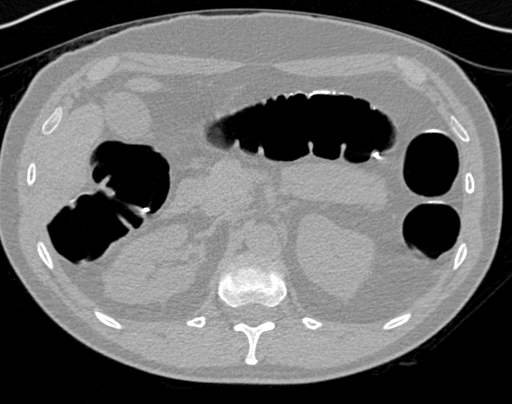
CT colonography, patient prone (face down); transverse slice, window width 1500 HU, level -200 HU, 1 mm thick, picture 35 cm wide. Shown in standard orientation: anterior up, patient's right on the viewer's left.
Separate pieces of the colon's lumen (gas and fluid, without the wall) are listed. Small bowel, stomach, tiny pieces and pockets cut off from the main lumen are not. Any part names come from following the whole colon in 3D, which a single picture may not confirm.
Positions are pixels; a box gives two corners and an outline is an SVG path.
Height: about 14 cm above the top of the iliac crests. Colon lumen: 4 pieces.
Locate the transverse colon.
Transverse colon running into the right colic (hepatic) flexure, on the patient's right, outline M108 141L148 146L158 153L168 165L167 193L154 212H150L149 205L124 202L141 219L140 224L134 227L117 213L128 230L126 233L111 241L97 257L73 262L56 249L48 225L64 207L73 210L83 195L100 192L109 199L116 195L107 185L112 176L109 173L98 182L93 177L99 163L94 160L95 152Z, 3.9 cm wide, gas-filled; some tagged residue lies along the wall; on the patient's left, x1=217 y1=90 x2=391 y2=162, 3.9 cm wide, under 5% fluid, tagged bright, near 430 HU, fluid at x1=307 y1=90 x2=342 y2=98; on the patient's left, x1=404 y1=129 x2=458 y2=195, 3.6 cm wide, a little fluid, tagged (560 HU), up to 3 mm deep, fluid at x1=431 y1=129 x2=443 y2=133.
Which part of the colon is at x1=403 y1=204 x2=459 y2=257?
Descending colon, 3.3 cm wide, no fluid.